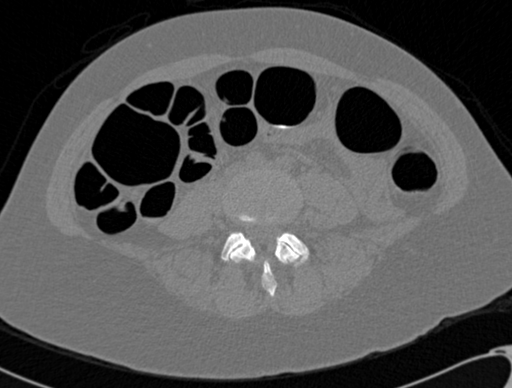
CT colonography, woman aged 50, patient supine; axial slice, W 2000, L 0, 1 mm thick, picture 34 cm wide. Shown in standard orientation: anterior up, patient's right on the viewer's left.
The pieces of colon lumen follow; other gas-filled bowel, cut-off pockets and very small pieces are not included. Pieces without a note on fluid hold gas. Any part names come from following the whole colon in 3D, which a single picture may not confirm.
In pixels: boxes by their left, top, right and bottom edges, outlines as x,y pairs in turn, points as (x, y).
Height: about 1 cm above the top of the iliac crests. 4 separate pieces of colon lumen.
Cecum, on the patient's right, at (l=92, t=104, r=179, b=184): 4.7 cm wide. Transverse colon, near the midline, at (l=255, t=67, r=315, b=124): 3.7 cm wide, gas, with bright residue at its wall. Transverse colon, on the patient's left, at (l=336, t=87, r=400, b=152): 3.9 cm wide. Descending colon, on the patient's left, at (l=392, t=153, r=436, b=190): 2.4 cm wide.